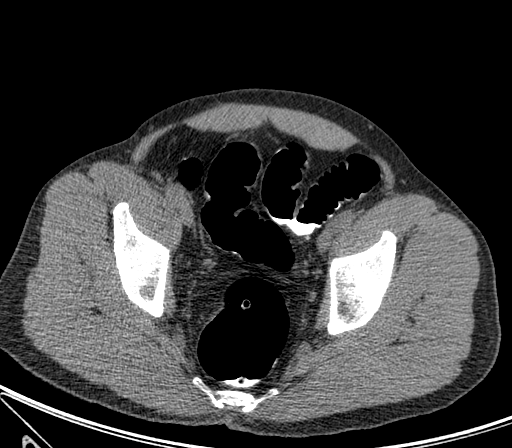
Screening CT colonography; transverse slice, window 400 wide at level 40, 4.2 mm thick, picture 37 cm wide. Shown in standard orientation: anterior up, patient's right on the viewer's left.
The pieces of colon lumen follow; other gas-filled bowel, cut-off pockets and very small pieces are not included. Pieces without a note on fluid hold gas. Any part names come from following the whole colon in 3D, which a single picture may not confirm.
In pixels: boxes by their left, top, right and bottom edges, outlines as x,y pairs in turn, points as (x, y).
Patient supine (lying on the back): fluid settles along the posterior wall.
The slice lies about 12 cm below the iliac crests. The open lumen of the colon shows in 4 places.
Cecum, on the patient's right, at (l=182, t=160, r=200, b=184): 1.3 cm wide. Rectum, near the midline, at (l=199, t=280, r=287, b=386): 5.2 cm wide, fluid fills about 5%, tagged bright, near 360 HU, up to 9 mm deep, fluid at (l=219, t=375, r=261, b=386). Sigmoid colon, on the patient's right, at outline (235,144,249,147,258,165,253,180,241,184,248,195,247,202,233,209,231,216,237,218,250,211,257,221,274,225,285,238,290,253,290,262,284,268,248,259,237,250,223,247,214,241,203,222,203,209,214,198,207,189,211,169,221,152): 2.8 cm wide. Sigmoid colon, near the midline, at outline (280,152,297,153,303,158,297,165,299,178,288,185,291,191,298,192,291,209,291,217,295,220,309,201,312,189,320,188,321,179,326,174,331,176,333,168,338,170,341,165,347,173,353,164,351,157,370,161,377,169,377,179,357,196,342,194,332,210,323,213,319,225,301,235,285,223,275,221,264,201,264,180): 2.0 cm wide, about 10% fluid, tagged (690 HU), fluid at (l=273, t=216, r=319, b=235).